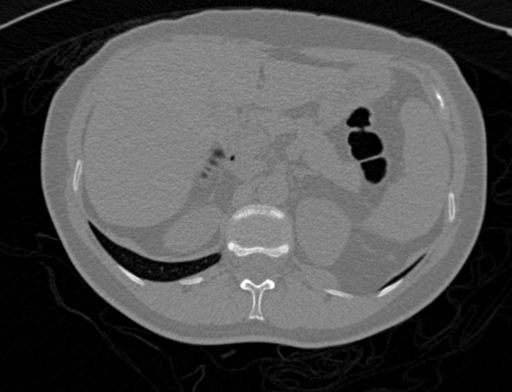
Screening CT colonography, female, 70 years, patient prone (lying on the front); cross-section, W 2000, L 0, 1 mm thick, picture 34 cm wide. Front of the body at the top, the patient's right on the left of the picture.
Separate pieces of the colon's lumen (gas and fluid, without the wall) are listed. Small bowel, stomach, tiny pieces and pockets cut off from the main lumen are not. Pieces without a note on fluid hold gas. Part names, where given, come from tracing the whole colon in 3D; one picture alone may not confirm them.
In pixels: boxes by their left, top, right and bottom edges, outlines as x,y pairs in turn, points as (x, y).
Level: about 11 cm above the iliac crests. 3 separate pieces of colon lumen.
| Part | Side | Place | Width |
| --- | --- | --- | --- |
| transverse colon near the splenic flexure | on the patient's left | (l=347, t=108, r=368, b=127) | 1.1 cm |
| transverse colon near the splenic flexure | on the patient's left | (l=349, t=131, r=381, b=159) | 1.6 cm |
| splenic flexure | on the patient's left | (l=362, t=158, r=384, b=182) | 1.3 cm |